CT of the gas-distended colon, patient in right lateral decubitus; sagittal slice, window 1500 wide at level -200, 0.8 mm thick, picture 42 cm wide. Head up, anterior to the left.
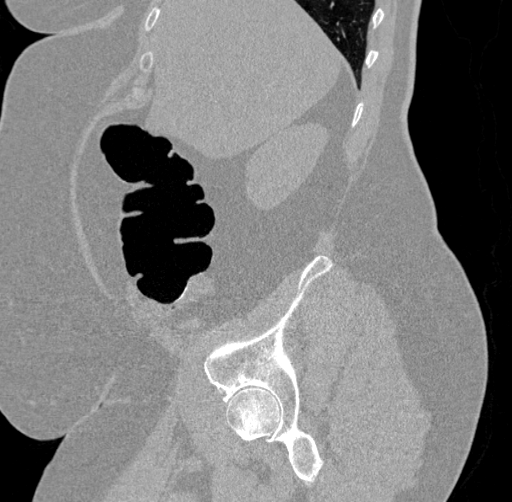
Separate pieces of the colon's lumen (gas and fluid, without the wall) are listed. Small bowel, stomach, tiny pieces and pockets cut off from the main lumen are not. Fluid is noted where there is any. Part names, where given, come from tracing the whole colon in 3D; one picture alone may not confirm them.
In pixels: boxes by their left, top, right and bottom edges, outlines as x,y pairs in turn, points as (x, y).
The plane lies 8 cm right of the midline. One piece of colon lumen.
Hepatic flexure and cecum, joined on this picture at outline (120,124,168,140,171,148,166,155,176,154,191,166,192,177,185,184,201,187,203,197,194,202,204,203,212,210,214,219,208,233,172,239,176,245,203,242,211,255,204,270,192,273,171,302,160,302,144,294,137,284,144,274,137,272,132,276,126,266,122,221,143,212,124,211,125,197,154,185,144,179,123,179,107,160,101,139,106,129): 4.4 cm wide, gas-filled; some tagged residue lies along the wall.